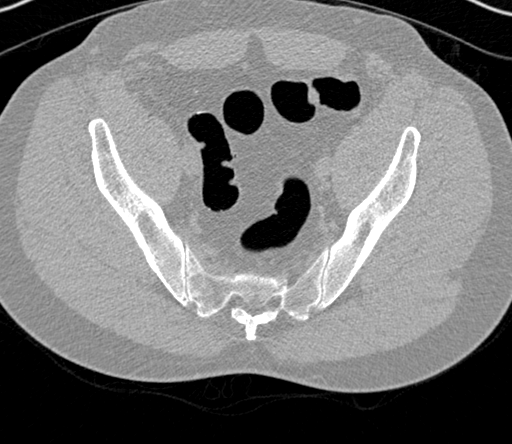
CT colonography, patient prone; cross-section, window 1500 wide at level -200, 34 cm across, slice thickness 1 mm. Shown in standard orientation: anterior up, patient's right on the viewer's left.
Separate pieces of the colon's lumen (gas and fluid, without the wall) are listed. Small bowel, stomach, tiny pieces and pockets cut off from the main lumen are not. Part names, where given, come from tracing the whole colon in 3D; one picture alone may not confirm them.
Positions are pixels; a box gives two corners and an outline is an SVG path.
Height: about 10 cm below the top of the iliac crests. The open lumen of the colon shows in 5 places.
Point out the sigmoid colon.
On the patient's right, outline M200 114H210L218 122L231 157L219 163L222 167L232 170L233 175L227 183L237 189V196L234 202L224 209H212L204 201L205 166L202 150L206 143L192 135L188 124L193 116Z, 2.0 cm wide, no fluid; near the midline, x1=224 y1=91 x2=262 y2=133, 2.6 cm wide, gas only; on the patient's left, x1=271 y1=81 x2=314 y2=121, 2.2 cm wide, gas-filled, no fluid; on the patient's left, x1=313 y1=78 x2=359 y2=109, 1.8 cm wide, no fluid.
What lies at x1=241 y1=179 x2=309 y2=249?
Upper rectum or lowest sigmoid colon, 2.1 cm wide, gas-filled, no fluid.